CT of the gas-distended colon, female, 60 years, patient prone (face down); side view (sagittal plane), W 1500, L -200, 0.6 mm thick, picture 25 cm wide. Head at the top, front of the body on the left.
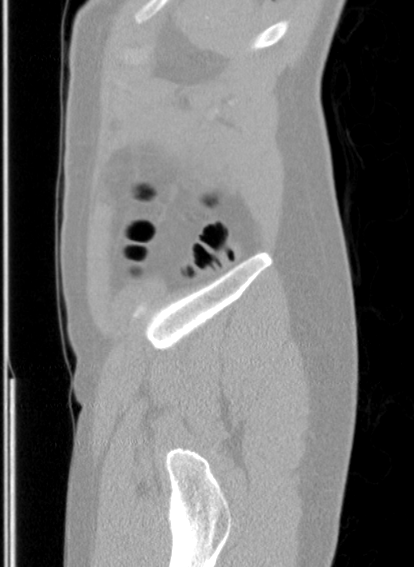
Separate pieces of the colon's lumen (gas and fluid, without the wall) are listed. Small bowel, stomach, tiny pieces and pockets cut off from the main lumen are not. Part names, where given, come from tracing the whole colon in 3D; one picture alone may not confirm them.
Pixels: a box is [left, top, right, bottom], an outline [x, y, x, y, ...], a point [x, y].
The plane lies 12 cm left of the midline. Colon lumen: 4 pieces.
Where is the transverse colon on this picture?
[128, 247, 143, 258], 0.7 cm wide, no fluid; [130, 221, 152, 240], 1.1 cm wide, gas only.
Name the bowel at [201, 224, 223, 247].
Descending colon, 1.1 cm wide, filled with gas.
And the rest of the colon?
Descending colon near the sigmoid colon, [195, 244, 210, 266], 0.7 cm wide, gas only.